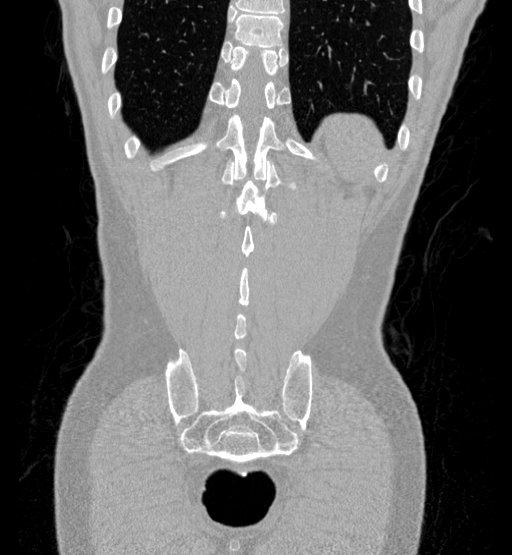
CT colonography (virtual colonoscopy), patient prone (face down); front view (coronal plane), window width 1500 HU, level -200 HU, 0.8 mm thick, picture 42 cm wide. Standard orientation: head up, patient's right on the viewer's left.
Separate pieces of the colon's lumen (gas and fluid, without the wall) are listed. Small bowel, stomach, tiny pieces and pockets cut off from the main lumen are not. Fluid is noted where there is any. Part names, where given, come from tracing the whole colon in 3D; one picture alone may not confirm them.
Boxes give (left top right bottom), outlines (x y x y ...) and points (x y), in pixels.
The open lumen of the colon shows in one place.
| Part | Side | Place | Width |
| --- | --- | --- | --- |
| rectum | near the midline | (203 471 274 526) | 4.1 cm |